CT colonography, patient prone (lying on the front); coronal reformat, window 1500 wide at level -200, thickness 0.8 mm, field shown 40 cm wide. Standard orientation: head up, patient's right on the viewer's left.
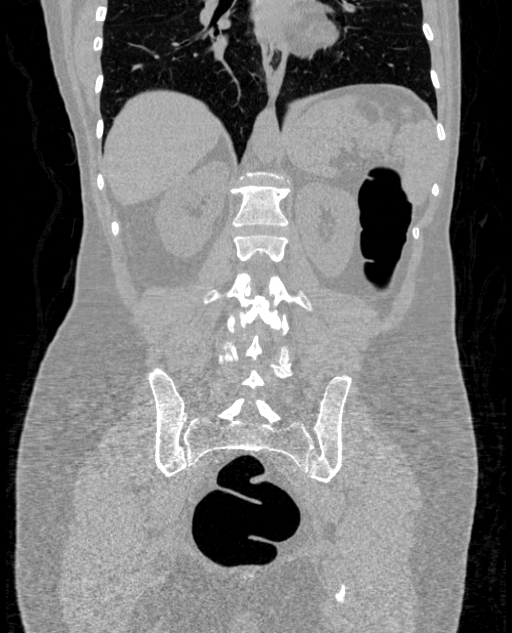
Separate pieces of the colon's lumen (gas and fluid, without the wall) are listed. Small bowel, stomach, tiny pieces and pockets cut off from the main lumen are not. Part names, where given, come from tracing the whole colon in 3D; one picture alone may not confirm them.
Pixels: a box is [left, top, right, bottom], an outline [x, y, x, y, ...], a point [x, y].
The open lumen of the colon shows in 2 places.
1. Rectum near the sigmoid colon, across the midline: outline [242, 456, 254, 458, 263, 468, 248, 481, 268, 482, 285, 492, 298, 509, 299, 520, 293, 534, 283, 540, 247, 536, 275, 547, 276, 553, 269, 561, 225, 565, 199, 548, 192, 532, 193, 517, 196, 506, 214, 491, 257, 505, 263, 503, 217, 482, 222, 468]; 4.5 cm wide; gas-filled, no fluid.
2. Descending colon, on the patient's left: [358, 168, 411, 287]; 3.9 cm wide; gas only.